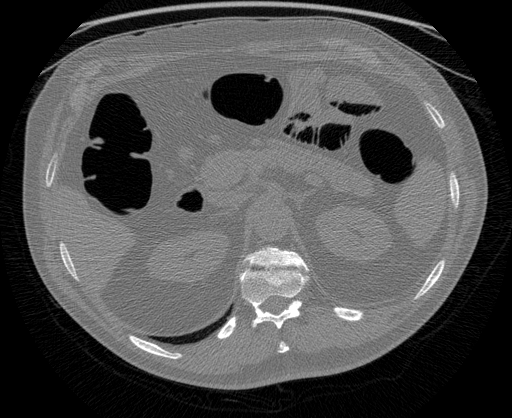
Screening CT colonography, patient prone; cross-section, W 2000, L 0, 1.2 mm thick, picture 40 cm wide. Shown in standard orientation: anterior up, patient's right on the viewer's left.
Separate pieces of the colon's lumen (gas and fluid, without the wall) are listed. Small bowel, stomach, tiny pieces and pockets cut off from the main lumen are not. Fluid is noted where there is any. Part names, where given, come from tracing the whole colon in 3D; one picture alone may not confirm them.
Boxes give (left top right bottom), outlines (x y x y ...) and points (x y), in pixels.
Height: about 15 cm above the iliac crests. Colon lumen: 3 pieces.
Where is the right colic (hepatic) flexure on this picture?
On the patient's right, (82 94 151 213), 4.0 cm wide.
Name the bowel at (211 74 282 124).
Transverse colon, 3.7 cm wide.
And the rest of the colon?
Descending colon, on the patient's left, (360 129 412 182), 3.3 cm wide.